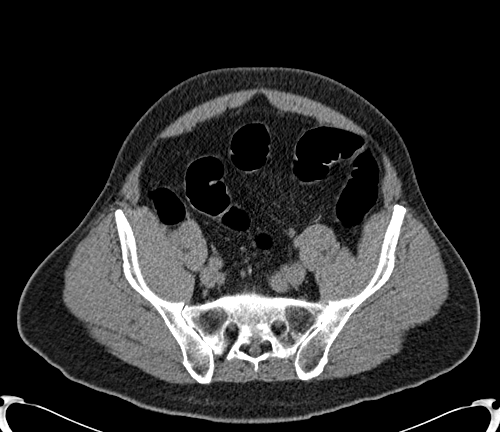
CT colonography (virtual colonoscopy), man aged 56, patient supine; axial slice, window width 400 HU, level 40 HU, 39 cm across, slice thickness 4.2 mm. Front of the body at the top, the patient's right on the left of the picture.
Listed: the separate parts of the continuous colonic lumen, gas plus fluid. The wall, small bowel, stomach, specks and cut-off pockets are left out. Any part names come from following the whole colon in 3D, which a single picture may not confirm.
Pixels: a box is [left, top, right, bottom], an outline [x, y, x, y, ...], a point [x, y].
The slice lies about 7 cm below the top of the iliac crests. 6 separate pieces of colon lumen.
1. Cecum, on the patient's right: [155, 190, 182, 222]; 1.7 cm wide; filled with gas.
2. Sigmoid colon, on the patient's right: [187, 159, 227, 213]; 1.9 cm wide; filled with gas.
3. Upper rectum or lowest sigmoid colon, near the midline: [225, 211, 244, 225]; 0.8 cm wide; gas only.
4. Sigmoid colon, near the midline: [232, 125, 268, 168]; 2.5 cm wide; gas only.
5. Sigmoid colon, on the patient's left: outline [321, 128, 347, 133, 361, 142, 348, 155, 343, 156, 340, 150, 336, 158, 329, 157, 328, 162, 321, 161, 320, 165, 326, 167, 321, 177, 305, 178, 296, 169, 299, 162, 297, 147, 304, 135]; 2.5 cm wide; gas-filled, no fluid.
6. Sigmoid colon near the descending colon, on the patient's left: outline [363, 154, 366, 154, 375, 166, 375, 197, 360, 217, 351, 222, 340, 217, 338, 205, 350, 180, 355, 178, 354, 171, 360, 168, 357, 161]; 2.4 cm wide; gas-filled, no fluid.